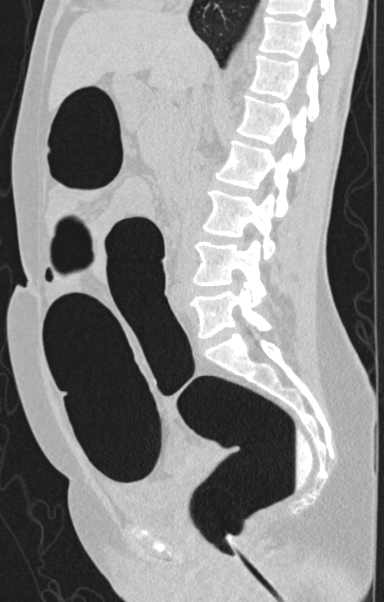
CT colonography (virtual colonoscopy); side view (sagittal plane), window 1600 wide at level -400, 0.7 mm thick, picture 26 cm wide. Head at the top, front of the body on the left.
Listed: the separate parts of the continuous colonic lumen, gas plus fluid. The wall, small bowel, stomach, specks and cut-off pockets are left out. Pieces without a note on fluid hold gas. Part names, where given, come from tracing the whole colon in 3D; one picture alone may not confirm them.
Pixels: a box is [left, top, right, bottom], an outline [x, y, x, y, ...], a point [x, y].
The fluid lies against the posterior wall of the bowel, so the patient is supine (lying on the back).
The plane lies in the midline. Colon lumen: 6 pieces.
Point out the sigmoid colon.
Outline [129, 218, 147, 219, 161, 234, 163, 294, 186, 336, 193, 361, 191, 376, 168, 395, 158, 387, 138, 337, 109, 286, 105, 241, 119, 221], 3.9 cm wide.
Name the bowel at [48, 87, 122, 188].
Transverse colon, 4.9 cm wide.
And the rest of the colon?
Stretch from the ascending colon to the cecum, outline [72, 293, 93, 297, 115, 317, 155, 403, 160, 446, 152, 469, 142, 478, 122, 482, 105, 475, 91, 462, 66, 409, 64, 397, 68, 392, 58, 387, 49, 367, 43, 340, 44, 321, 53, 303], 5.8 cm wide.
Transverse colon, [51, 218, 92, 272], 2.7 cm wide.
Rectum near the sigmoid colon, outline [201, 376, 237, 384, 278, 406, 290, 417, 293, 429, 302, 431, 311, 453, 311, 469, 299, 492, 258, 508, 241, 520, 239, 532, 225, 533, 222, 540, 231, 554, 208, 540, 191, 514, 191, 500, 197, 488, 224, 460, 241, 449, 237, 444, 224, 446, 198, 434, 181, 415, 178, 398], 4.9 cm wide, 5% of it is fluid, tagged (370 HU), up to 14 mm deep, fluid at [293, 430, 312, 492].
Colon, [241, 556, 272, 592], 0.3 cm wide.